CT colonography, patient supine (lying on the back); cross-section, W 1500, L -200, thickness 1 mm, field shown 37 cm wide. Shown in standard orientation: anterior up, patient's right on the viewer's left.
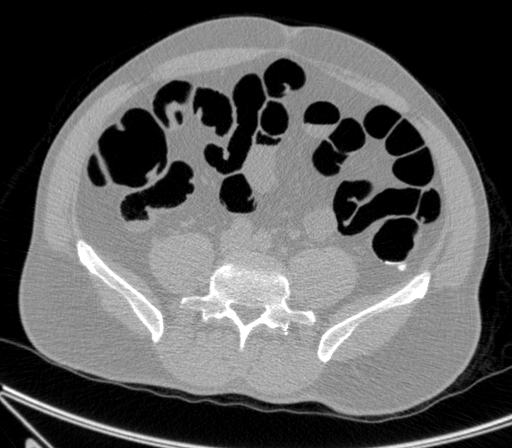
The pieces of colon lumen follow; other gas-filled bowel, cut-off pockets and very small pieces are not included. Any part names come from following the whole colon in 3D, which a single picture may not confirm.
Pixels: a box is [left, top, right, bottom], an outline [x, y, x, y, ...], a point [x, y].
The slice lies about 2 cm below the top of the iliac crests. Colon lumen: 3 pieces.
1. Ascending colon, on the patient's right: [88, 156, 104, 185]; 0.8 cm wide; filled with gas.
2. Ascending colon, on the patient's right: [99, 109, 166, 186]; 3.5 cm wide; no fluid.
3. Sigmoid-descending junction, on the patient's left: [373, 218, 416, 268]; 2.5 cm wide; 5% of it is fluid, contrast-tagged, about 320 HU, up to 7 mm deep, fluid at [386, 260, 403, 268].